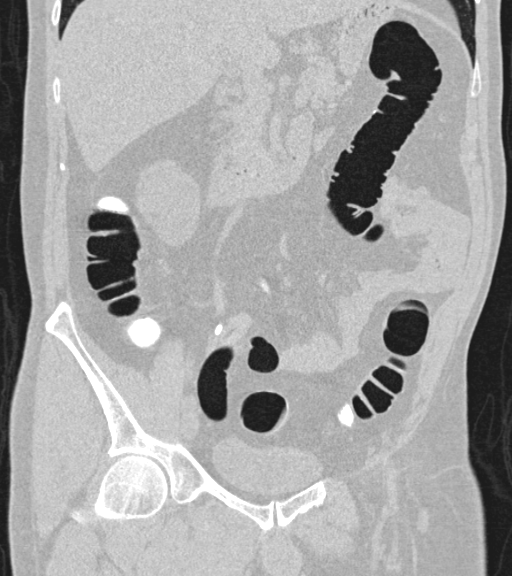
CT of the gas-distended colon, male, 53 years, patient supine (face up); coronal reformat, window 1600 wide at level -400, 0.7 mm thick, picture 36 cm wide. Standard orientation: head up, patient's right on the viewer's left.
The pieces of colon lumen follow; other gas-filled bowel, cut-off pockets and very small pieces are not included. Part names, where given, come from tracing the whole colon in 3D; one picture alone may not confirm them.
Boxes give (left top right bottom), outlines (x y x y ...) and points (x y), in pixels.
10 separate pieces of colon lumen.
Ascending colon, on the patient's right, at (87 197 138 289): 2.1 cm wide, fluid fills about 10%, tagged bright, near 980 HU, fluid at (98 197 126 215). Ascending colon near the cecum, on the patient's right, at outline (128 281 134 282 134 286 130 290 122 293 126 294 127 297 131 297 133 295 138 299 136 308 128 314 118 315 112 313 110 311 110 305 118 300 113 299 113 297 102 299 99 296 99 292 119 286): 1.2 cm wide, almost all gas. Cecum-ascending junction, on the patient's right, at (128 317 159 346): 1.9 cm wide, fluid-filled, almost no gas, tagged (1070 HU). Sigmoid colon, near the midline, at (242 392 284 431): 2.5 cm wide, no fluid. Descending colon running into the splenic flexure, on the patient's left, at outline (397 21 412 26 431 49 437 61 433 69 440 71 440 79 403 142 390 152 393 161 382 172 385 178 374 204 365 207 345 203 355 209 350 214 353 218 371 213 367 227 352 234 330 205 330 184 335 182 332 176 340 174 335 167 341 153 352 153 352 141 358 131 373 115 384 113 378 107 383 98 389 95 401 101 407 99 404 94 389 91 388 83 402 79 396 70 391 68 389 75 381 78 370 67 378 30): 3.3 cm wide, gas only. Sigmoid colon, on the patient's left, at (353 397 371 417): 0.8 cm wide, gas-filled, no fluid. Sigmoid colon, on the patient's left, at outline (368 381 392 397 389 399 390 404 384 411 377 412 364 393 362 387): 1.3 cm wide, filled with gas. Descending colon, on the patient's left, at (366 225 381 239): 0.8 cm wide, filled with gas. Sigmoid colon, on the patient's left, at outline (380 367 386 367 400 375 400 390 397 392 392 391 373 375 374 371): 1.2 cm wide, gas-filled, no fluid. Junction of the sigmoid and descending colon, on the patient's left, at (384 310 427 354): 2.6 cm wide, no fluid.